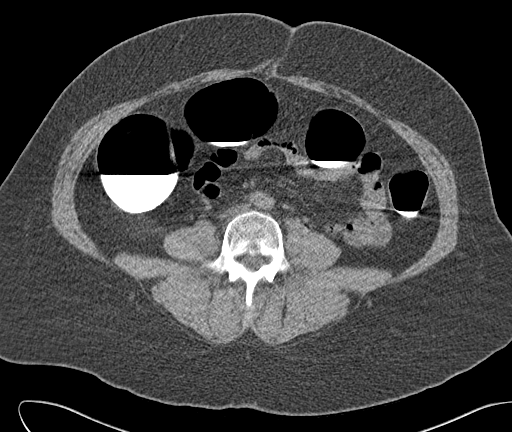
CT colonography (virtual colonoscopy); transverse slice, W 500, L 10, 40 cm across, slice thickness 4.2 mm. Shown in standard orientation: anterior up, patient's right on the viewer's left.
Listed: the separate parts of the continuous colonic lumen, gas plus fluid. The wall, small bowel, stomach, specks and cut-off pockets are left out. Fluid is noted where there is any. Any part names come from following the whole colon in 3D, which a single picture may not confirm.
Pixels: a box is [left, top, right, bottom], an outline [x, y, x, y, ...], a point [x, y].
The fluid lies against the back wall of the bowel, so the patient is supine.
Level: about 2 cm above the top of the iliac crests. 5 separate pieces of colon lumen.
Ascending colon, on the patient's right, at [98, 115, 176, 212]: 5.3 cm wide, about 40% fluid, tagged (850 HU), up to 32 mm deep, fluid at [102, 172, 176, 212]. Ascending colon, on the patient's right, at [173, 133, 189, 165]: 1.2 cm wide. Transverse colon, near the midline, at [187, 79, 275, 145]: 4.7 cm wide, a little fluid, contrast-tagged, about 970 HU, up to 4 mm deep, fluid at [214, 141, 239, 145]. Transverse colon, on the patient's left, at [307, 111, 362, 166]: 3.9 cm wide, about 10% fluid, contrast-tagged, about 760 HU, up to 6 mm deep, fluid at [312, 159, 351, 166]. Descending colon, on the patient's left, at [390, 172, 427, 217]: 2.5 cm wide, fluid fills about 10%, tagged (540 HU), up to 7 mm deep, fluid at [397, 209, 416, 217].